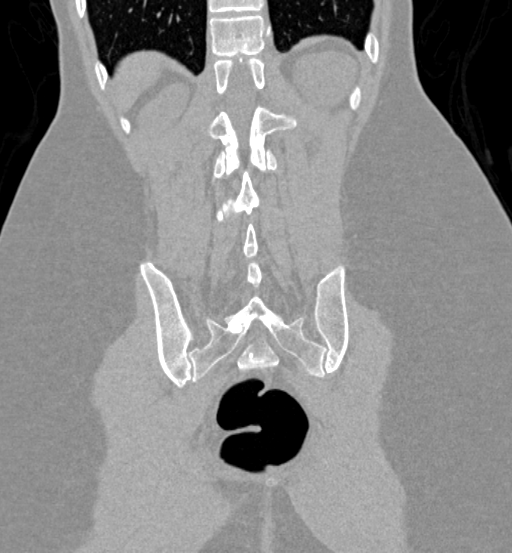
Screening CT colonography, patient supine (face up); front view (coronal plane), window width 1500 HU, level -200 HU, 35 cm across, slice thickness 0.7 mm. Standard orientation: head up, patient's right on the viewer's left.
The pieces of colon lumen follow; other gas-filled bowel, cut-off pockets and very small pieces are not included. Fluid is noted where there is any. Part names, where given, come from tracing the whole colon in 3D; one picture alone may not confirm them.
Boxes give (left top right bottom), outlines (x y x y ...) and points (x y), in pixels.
Colon lumen: one piece.
Rectum near the sigmoid colon, near the midline, at (217 380 307 471): 3.1 cm wide.